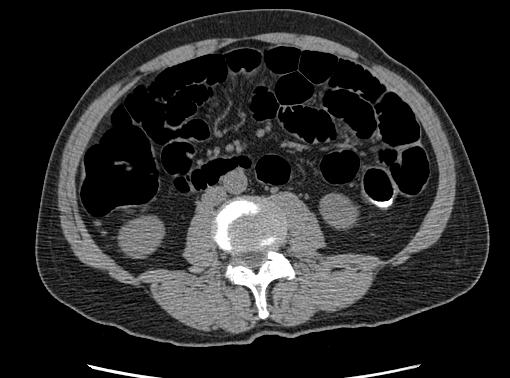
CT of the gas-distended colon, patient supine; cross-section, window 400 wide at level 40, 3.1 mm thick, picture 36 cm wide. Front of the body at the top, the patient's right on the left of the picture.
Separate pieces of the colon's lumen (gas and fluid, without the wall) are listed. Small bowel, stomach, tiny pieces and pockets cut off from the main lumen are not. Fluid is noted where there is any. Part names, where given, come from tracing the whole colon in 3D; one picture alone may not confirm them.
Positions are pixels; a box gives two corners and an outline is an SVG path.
Height: about 4 cm above the iliac crests. The open lumen of the colon shows in 4 places.
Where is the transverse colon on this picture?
On the patient's right, x1=114 y1=109 x2=129 y2=123, 0.8 cm wide; on the patient's right, x1=126 y1=90 x2=142 y2=119, 0.8 cm wide.
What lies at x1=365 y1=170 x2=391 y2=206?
Descending colon, 1.6 cm wide, 20% of it is fluid, tagged bright, near 700 HU, up to 8 mm deep, fluid at x1=371 y1=196 x2=391 y2=206.
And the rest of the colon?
Ascending colon near the cecum, on the patient's right, outline M122 129H137L143 134L148 145L144 175L155 181L156 188L146 200L117 203L104 213L95 214L82 198L88 177L87 152L93 147L102 150L107 161L103 166L116 168L122 174L131 173L144 163L138 159L119 158L103 143L110 132Z, 2.8 cm wide.